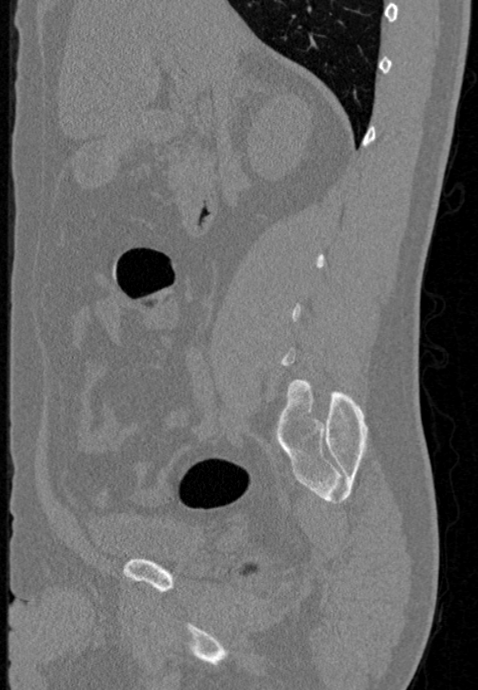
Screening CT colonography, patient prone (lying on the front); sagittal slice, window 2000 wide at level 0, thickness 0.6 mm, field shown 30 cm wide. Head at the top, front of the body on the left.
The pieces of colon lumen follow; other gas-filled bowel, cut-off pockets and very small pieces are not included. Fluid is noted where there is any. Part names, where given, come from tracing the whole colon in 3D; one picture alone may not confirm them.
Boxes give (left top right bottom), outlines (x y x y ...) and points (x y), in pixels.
The plane lies 4 cm right of the midline. 2 separate pieces of colon lumen.
1. Transverse colon: (117 249 173 297); 2.9 cm wide.
2. Sigmoid colon: (180 459 248 508); 2.9 cm wide.